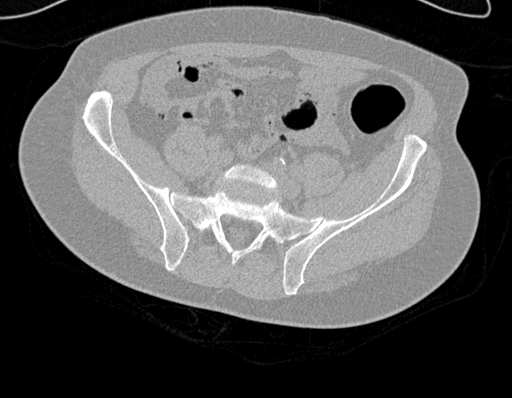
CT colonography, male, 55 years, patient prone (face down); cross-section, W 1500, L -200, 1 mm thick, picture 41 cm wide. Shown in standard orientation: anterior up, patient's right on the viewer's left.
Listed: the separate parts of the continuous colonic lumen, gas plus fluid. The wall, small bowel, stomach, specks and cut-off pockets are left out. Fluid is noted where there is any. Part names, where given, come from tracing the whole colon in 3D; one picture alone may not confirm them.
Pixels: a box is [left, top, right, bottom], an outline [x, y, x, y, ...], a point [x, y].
The slice lies about 5 cm below the top of the iliac crests. Colon lumen: one piece.
Sigmoid colon, on the patient's left, at [351, 85, 404, 132]: 3.3 cm wide.